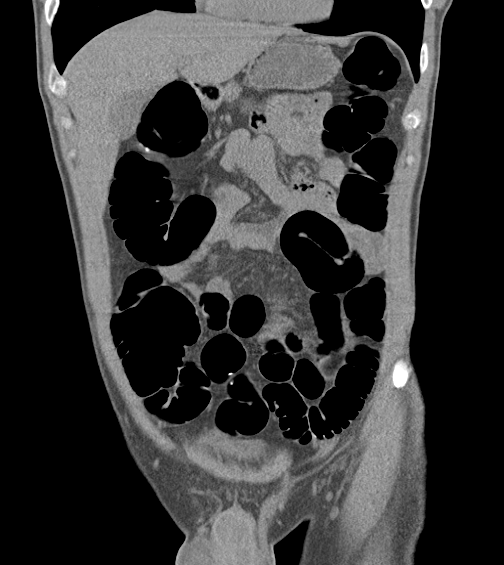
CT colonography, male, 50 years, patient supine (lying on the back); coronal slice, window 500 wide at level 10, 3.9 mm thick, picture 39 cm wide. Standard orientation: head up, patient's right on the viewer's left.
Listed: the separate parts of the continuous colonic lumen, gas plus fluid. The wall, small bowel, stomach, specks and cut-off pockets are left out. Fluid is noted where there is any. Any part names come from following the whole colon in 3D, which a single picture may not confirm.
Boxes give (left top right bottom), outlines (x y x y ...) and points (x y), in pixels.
The open lumen of the colon shows in 17 places.
1. Transverse colon, on the patient's right: outline (128 154 158 166 164 172 160 177 168 181 170 192 165 201 171 204 171 210 168 218 157 225 166 226 161 235 165 243 169 240 171 222 185 201 196 195 212 204 211 223 184 257 169 263 161 263 160 258 151 263 147 256 138 259 126 245 133 234 122 237 116 231 114 223 121 218 112 217 111 208 118 205 110 203 111 188 116 180 133 181 116 176 118 164); 3.8 cm wide; almost all gas.
2. Cecum, on the patient's right: outline (161 288 169 288 188 301 198 334 190 344 181 345 174 382 140 395 123 361 131 349 120 355 119 347 125 339 116 344 112 319 139 306); 4.7 cm wide.
3. Cecum near the ascending colon, on the patient's right: (120 297 136 308); 0.6 cm wide.
4. Cecum near the ascending colon, on the patient's right: outline (141 270 151 270 155 272 159 276 160 280 158 283 154 285 137 290 121 299 124 293 125 285 129 277); 1.4 cm wide.
5. Hepatic flexure running into the ascending colon, on the patient's right: outline (139 128 142 128 150 136 154 137 158 142 168 147 156 148 147 144 141 139 138 131); 0.7 cm wide.
6. Hepatic flexure, on the patient's right: outline (175 82 186 84 190 88 187 91 197 98 200 110 206 119 203 134 185 132 170 140 158 130 146 114 143 116 158 93); 3.7 cm wide.
7. Hepatic flexure running into the ascending colon, on the patient's right: (176 144 194 153); 0.6 cm wide.
8. Sigmoid colon, near the midline: (202 335 244 380); 2.8 cm wide.
9. Sigmoid colon, near the midline: (217 400 267 433); 2.1 cm wide.
10. Sigmoid colon, near the midline: (231 379 254 398); 1.3 cm wide.
11. Sigmoid colon, on the patient's left: outline (271 384 290 386 305 406 298 420 302 421 305 419 306 428 296 437 287 433 292 428 290 426 284 429 280 426 280 419 286 419 288 416 285 413 280 416 277 415 277 410 281 405 276 398 271 400 273 408 270 408 270 404 264 395 264 389); 1.7 cm wide.
12. Sigmoid colon, on the patient's left: outline (361 348 367 349 376 361 375 367 368 366 368 370 374 373 369 376 372 379 369 390 364 392 364 397 358 396 363 401 362 404 355 409 353 418 346 419 348 423 345 427 340 425 338 432 330 428 330 436 324 433 319 436 313 431 310 410 314 407 322 422 327 422 321 406 322 401 330 390 338 387 337 377 345 365 354 370 358 367 350 362 348 357 352 352 359 353); 2.5 cm wide.
13. Descending colon, on the patient's left: (324 97 386 150); 2.5 cm wide.
14. Descending colon, on the patient's left: (338 175 385 229); 2.3 cm wide.
15. Splenic flexure, on the patient's left: (344 38 398 88); 2.5 cm wide.
16. Junction of the sigmoid and descending colon, on the patient's left: (345 286 383 338); 2.5 cm wide.
17. Descending colon, on the patient's left: (360 140 395 181); 2.0 cm wide.